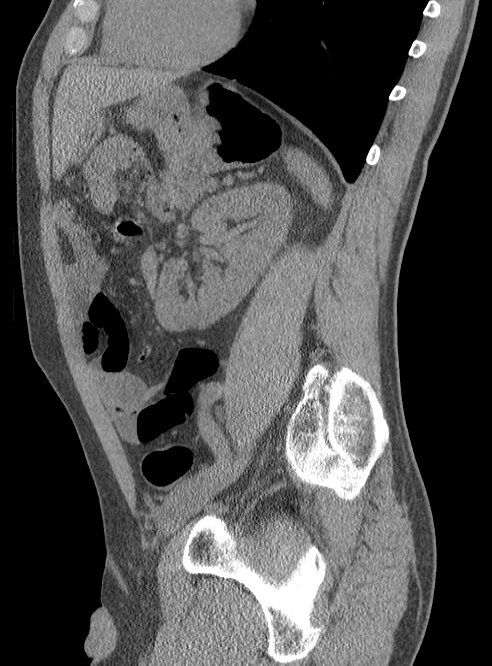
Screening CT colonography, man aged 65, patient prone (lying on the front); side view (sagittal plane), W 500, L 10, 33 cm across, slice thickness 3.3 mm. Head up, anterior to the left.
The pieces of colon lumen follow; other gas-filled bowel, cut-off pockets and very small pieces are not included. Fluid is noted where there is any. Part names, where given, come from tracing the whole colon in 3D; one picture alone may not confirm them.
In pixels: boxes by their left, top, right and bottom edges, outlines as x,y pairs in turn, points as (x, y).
The plane lies 5 cm left of the midline. Colon lumen: 2 pieces.
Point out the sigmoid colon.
(l=143, t=448, r=191, b=483), 2.0 cm wide.
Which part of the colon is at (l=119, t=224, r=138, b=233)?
Transverse colon, 0.6 cm wide.